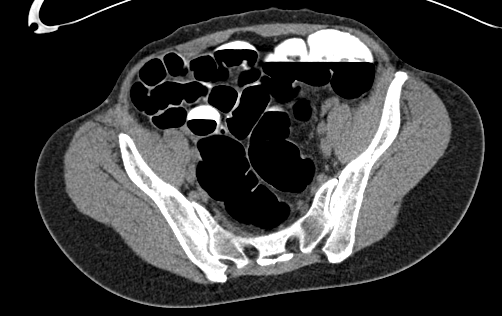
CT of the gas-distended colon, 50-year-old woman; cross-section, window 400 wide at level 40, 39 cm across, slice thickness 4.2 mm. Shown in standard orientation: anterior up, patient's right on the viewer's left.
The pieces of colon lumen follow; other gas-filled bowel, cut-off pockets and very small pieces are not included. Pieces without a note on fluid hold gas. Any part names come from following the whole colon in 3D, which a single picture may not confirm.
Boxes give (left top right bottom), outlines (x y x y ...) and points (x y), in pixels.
Position: prone (face down), as the fluid layers on the anterior side.
The slice lies about 7 cm below the top of the iliac crests. The open lumen of the colon shows in 4 places.
Sigmoid colon near the rectum, near the midline, at outline (215 137 229 139 241 146 241 159 247 163 242 174 245 178 251 173 256 181 248 192 252 194 259 186 266 189 285 206 286 213 281 219 267 225 240 218 230 211 225 199 213 197 202 186 197 173 206 159 198 145 202 140): 3.3 cm wide. Sigmoid colon, near the midline, at (249 141 311 190): 3.2 cm wide. Sigmoid colon, near the midline, at outline (274 109 276 110 274 112 275 113 283 113 285 115 287 119 287 133 285 135 270 135 252 138 255 129 260 124 264 116 267 113 272 113): 1.8 cm wide. Sigmoid colon, on the patient's left, at (264 30 374 96): 3.3 cm wide, 50% of it is fluid, tagged bright, near 350 HU, up to 27 mm deep, fluid at (266 30 374 64).